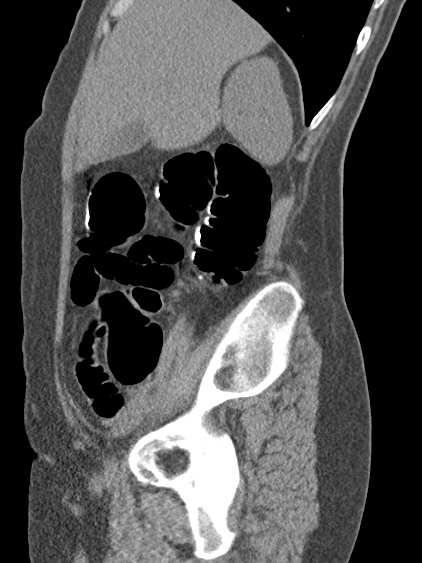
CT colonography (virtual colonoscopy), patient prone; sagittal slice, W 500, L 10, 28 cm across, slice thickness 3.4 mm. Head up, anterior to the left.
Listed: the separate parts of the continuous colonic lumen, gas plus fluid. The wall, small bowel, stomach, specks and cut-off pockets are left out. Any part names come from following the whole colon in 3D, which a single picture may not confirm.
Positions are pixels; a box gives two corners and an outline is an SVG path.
The plane lies 7 cm right of the midline. 5 separate pieces of colon lumen.
Transverse colon at x1=86 y1=174 x2=143 y2=244: 3.5 cm wide, under 5% fluid, tagged bright, near 590 HU, up to 3 mm deep, fluid at x1=86 y1=214 x2=90 y2=227. Cecum at outline M118 293L131 309L145 319L139 326L141 329H149L154 324L161 334L152 368L135 382L118 379L110 364L111 322L104 302Z: 3.2 cm wide, no fluid. Hepatic flexure at outline M187 154L193 155L199 173L210 189V195L201 208L191 201L185 202L195 214V219L184 223L174 217L163 201V196L158 197L156 190L170 184L166 175V164Z: 2.3 cm wide, a trace of fluid. Hepatic flexure running into the ascending colon at outline M222 145H230L256 163L269 183L263 237L253 246V262L246 269L231 266L240 276L234 282H228L214 270L201 269L195 262L198 250L215 252L205 245L201 231L203 226L215 230L210 219L219 218L211 210L216 208L214 201L226 200L231 194L217 191V160Z: 3.2 cm wide, gas-filled; some tagged residue lies along the wall. Hepatic flexure at x1=198 y1=153 x2=213 y2=181: 0.7 cm wide, no fluid.